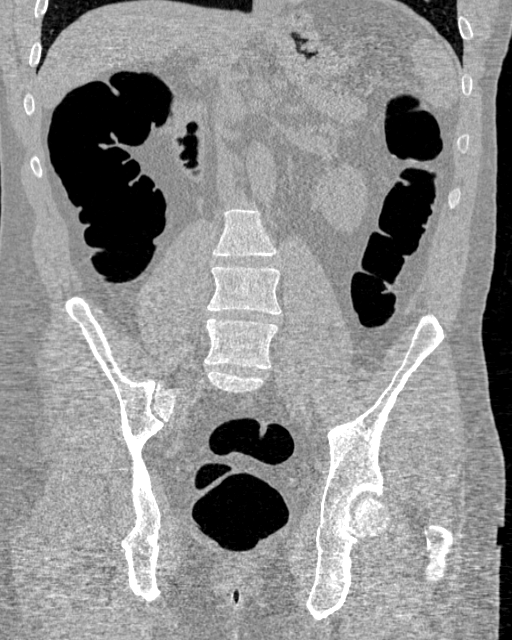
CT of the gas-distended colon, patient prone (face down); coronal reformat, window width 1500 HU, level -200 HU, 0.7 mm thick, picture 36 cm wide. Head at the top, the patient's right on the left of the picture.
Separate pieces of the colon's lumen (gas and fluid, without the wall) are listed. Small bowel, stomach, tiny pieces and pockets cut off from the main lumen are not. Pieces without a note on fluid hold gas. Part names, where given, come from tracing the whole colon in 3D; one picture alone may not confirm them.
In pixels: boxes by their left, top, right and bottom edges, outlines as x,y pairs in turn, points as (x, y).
6 separate pieces of colon lumen.
1. Right colic (hepatic) flexure running into the ascending colon, on the patient's right: outline (121,72,155,76,171,98,164,122,151,121,142,143,119,142,111,130,114,142,97,144,104,151,126,152,128,158,120,162,134,160,139,167,127,185,148,177,151,191,158,189,165,204,164,225,151,240,148,263,132,279,114,282,93,264,105,249,86,242,91,224,80,220,83,208,71,201,51,162,48,135,53,113,69,92,97,81,118,97,110,80); 4.8 cm wide.
2. Rectum, near the midline: (l=193, t=473, r=287, b=550); 4.7 cm wide.
3. Rectum: outline (207,464,222,464,226,465,230,469,225,471,223,474,219,475,203,487,197,487,196,477,198,471,202,467,206,467); 1.1 cm wide.
4. Rectosigmoid region, near the midline: (l=210, t=419, r=293, b=463); 2.2 cm wide.
5. Descending colon near the sigmoid colon, on the patient's left: outline (406,169,434,176,431,212,420,225,424,231,416,248,409,255,402,254,402,264,392,282,382,280,384,289,380,293,394,295,392,313,383,323,367,326,361,323,354,308,352,280,356,273,375,275,363,267,364,254,373,233,392,236,380,227,380,214,386,196,397,183,406,187,411,184,401,176); 3.1 cm wide.
6. Descending colon, on the patient's left: (l=385, t=96, r=441, b=160); 3.2 cm wide.